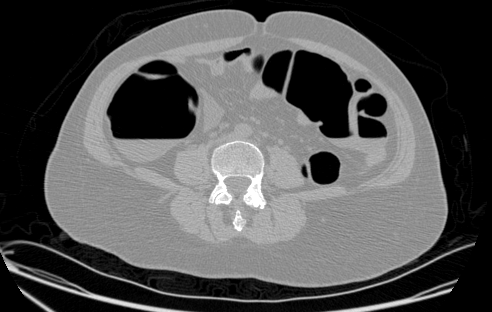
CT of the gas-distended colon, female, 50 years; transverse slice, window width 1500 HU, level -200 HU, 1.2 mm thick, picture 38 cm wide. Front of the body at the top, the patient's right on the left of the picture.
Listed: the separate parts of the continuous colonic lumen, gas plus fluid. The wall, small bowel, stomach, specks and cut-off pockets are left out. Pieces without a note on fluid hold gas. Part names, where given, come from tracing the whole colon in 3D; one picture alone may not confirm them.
Pixels: a box is [left, top, right, bottom], an outline [x, y, x, y, ...], a point [x, y].
Patient supine: fluid settles along the posterior wall.
Level: about 2 cm above the top of the iliac crests. Colon lumen: 7 pieces.
Ascending colon, on the patient's right, at [107, 61, 197, 161]: 5.9 cm wide, 20% of it is fluid, not tagged, about 20 HU, up to 21 mm deep, fluid at [112, 135, 183, 161]. Transverse colon, on the patient's left, at outline [283, 51, 289, 51, 291, 54, 281, 90, 278, 91, 273, 87, 265, 84, 262, 77, 269, 59, 274, 54]: 1.7 cm wide. Transverse colon, on the patient's left, at outline [298, 51, 314, 53, 334, 62, 350, 84, 352, 92, 346, 108, 348, 135, 342, 136, 338, 142, 321, 131, 323, 122, 320, 119, 310, 119, 286, 98]: 4.4 cm wide, under 5% fluid, up to 5 mm deep, fluid at [331, 137, 341, 142]. Descending colon, on the patient's left, at [310, 152, 339, 183]: 2.1 cm wide. Transverse colon, on the patient's left, at [355, 79, 370, 91]: 0.9 cm wide. Transverse colon, on the patient's left, at [357, 94, 386, 115]: 1.6 cm wide. Transverse colon, on the patient's left, at [358, 116, 386, 146]: 1.8 cm wide, fluid fills about 30%, not tagged, about 10 HU, up to 9 mm deep, fluid at [364, 136, 386, 146].
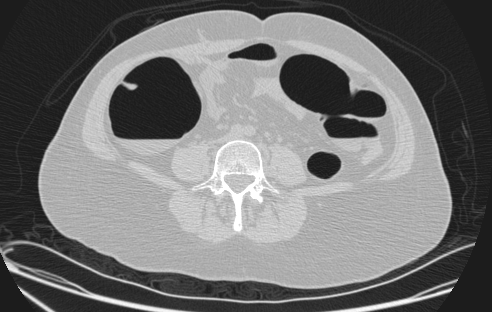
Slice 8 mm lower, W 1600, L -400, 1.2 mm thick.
The open lumen of the colon shows in 3 places.
Ascending colon, on the patient's right, at [109, 57, 200, 155]: 5.2 cm wide, fluid fills about 10%, untagged (20 HU), up to 15 mm deep, fluid at [117, 137, 175, 155]. Transverse colon, on the patient's left, at outline [297, 55, 313, 55, 342, 70, 351, 96, 369, 91, 382, 98, 385, 105, 382, 115, 348, 112, 337, 115, 370, 124, 378, 139, 376, 148, 351, 151, 336, 146, 324, 126, 330, 116, 303, 106, 284, 91, 281, 69]: 4.0 cm wide, 10% of it is fluid, not tagged, about 20 HU, up to 12 mm deep, fluid at [331, 136, 378, 151]. Descending colon, on the patient's left, at [307, 152, 339, 178]: 1.9 cm wide.
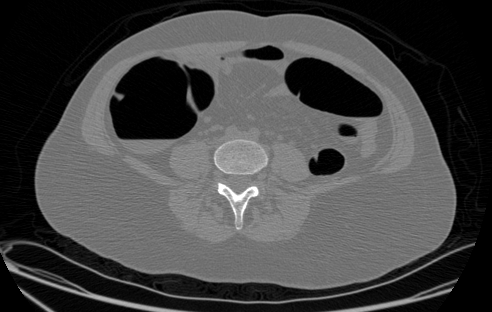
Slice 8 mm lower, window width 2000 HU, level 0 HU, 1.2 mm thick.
The open lumen of the colon shows in 4 places.
Ascending colon, on the patient's right, at [110, 57, 213, 154]: 5.2 cm wide, about 10% fluid, not tagged, about 30 HU, up to 15 mm deep, fluid at [117, 136, 172, 154]. Transverse colon, on the patient's left, at outline [302, 58, 329, 63, 368, 88, 379, 99, 380, 112, 371, 116, 343, 115, 304, 103, 300, 99, 300, 91, 296, 94, 291, 91, 285, 79, 288, 67]: 3.6 cm wide. Descending colon, on the patient's left, at [309, 149, 343, 174]: 1.9 cm wide. Transverse colon, on the patient's left, at [339, 125, 355, 135]: 0.8 cm wide.